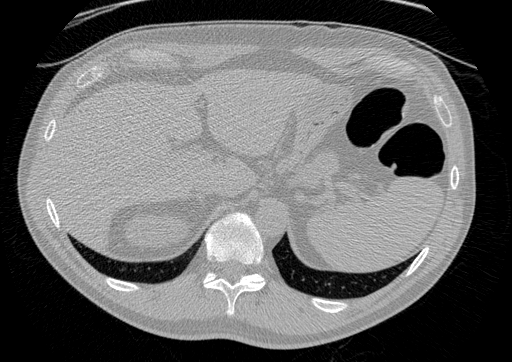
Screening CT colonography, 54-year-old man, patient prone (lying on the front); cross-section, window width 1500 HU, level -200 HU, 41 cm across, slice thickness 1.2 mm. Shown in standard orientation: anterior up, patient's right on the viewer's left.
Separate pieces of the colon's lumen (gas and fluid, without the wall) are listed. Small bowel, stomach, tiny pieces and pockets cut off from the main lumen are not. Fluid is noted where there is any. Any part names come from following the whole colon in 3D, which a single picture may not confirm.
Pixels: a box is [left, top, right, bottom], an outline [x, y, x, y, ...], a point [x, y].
Height: about 18 cm above the top of the iliac crests. Colon lumen: 2 pieces.
Splenic flexure, on the patient's left, at [346, 88, 404, 146]: 3.1 cm wide. Descending colon near the splenic flexure, on the patient's left, at [379, 123, 444, 176]: 4.0 cm wide.
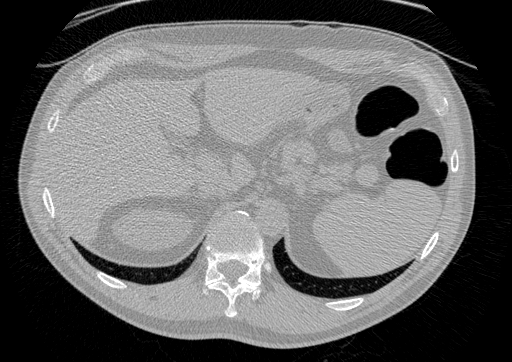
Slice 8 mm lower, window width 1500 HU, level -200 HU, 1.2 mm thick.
2 separate pieces of colon lumen.
Transverse colon near the splenic flexure, on the patient's left, at [356, 86, 418, 135]: 3.2 cm wide. Descending colon near the splenic flexure, on the patient's left, at [386, 129, 447, 185]: 3.7 cm wide.
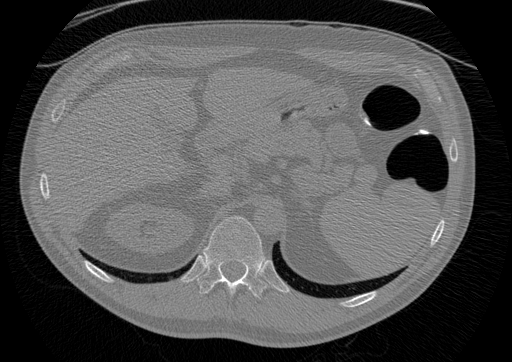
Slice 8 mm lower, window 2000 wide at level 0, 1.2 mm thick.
The open lumen of the colon shows in 2 places.
Transverse colon near the splenic flexure, on the patient's left, at [363, 86, 419, 129]: 3.4 cm wide, gas, with bright residue at its wall. Descending colon near the splenic flexure, on the patient's left, at [387, 135, 447, 190]: 3.5 cm wide, gas, with bright residue at its wall.